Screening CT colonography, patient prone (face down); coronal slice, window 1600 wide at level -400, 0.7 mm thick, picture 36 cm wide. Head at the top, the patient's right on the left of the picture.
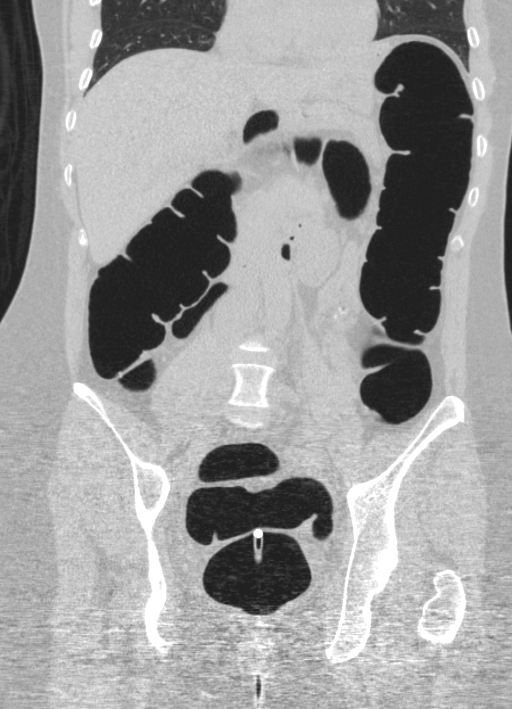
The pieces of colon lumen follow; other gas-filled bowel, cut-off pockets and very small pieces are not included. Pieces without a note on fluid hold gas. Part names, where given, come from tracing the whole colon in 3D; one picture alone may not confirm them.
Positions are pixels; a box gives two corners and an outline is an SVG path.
9 separate pieces of colon lumen.
1. Colonic loop, on the patient's right: outline M206 172H219L236 182L229 195L234 236L231 240L219 233L215 236L227 247V264L214 277L203 269L201 273L208 282L202 294L189 305L179 303L180 309L171 319L165 321L154 312L150 314L163 325L160 343L143 348L136 359L112 377L101 376L89 339L90 295L100 277L99 271L118 256L131 261L127 253L131 240L163 209L169 208L183 219L185 215L172 204L173 200L185 189L203 198L193 182Z; 5.2 cm wide.
2. Colonic loop, on the patient's right: x1=120 y1=361 x2=153 y2=388; 1.5 cm wide.
3. Colonic loop, across the midline: x1=187 y1=478 x2=331 y2=544; 3.4 cm wide.
4. Colonic loop, near the midline: x1=199 y1=444 x2=277 y2=480; 2.3 cm wide.
5. Rectum, across the midline: x1=204 y1=533 x2=310 y2=614; 3.8 cm wide.
6. Colonic loop, on the patient's left: x1=295 y1=140 x2=319 y2=162; 1.4 cm wide.
7. Colonic loop, on the patient's left: x1=323 y1=142 x2=369 y2=216; 2.9 cm wide.
8. Colonic loop, on the patient's left: x1=360 y1=42 x2=472 y2=343; 4.9 cm wide.
9. Colonic loop, on the patient's left: x1=361 y1=346 x2=430 y2=422; 3.9 cm wide.